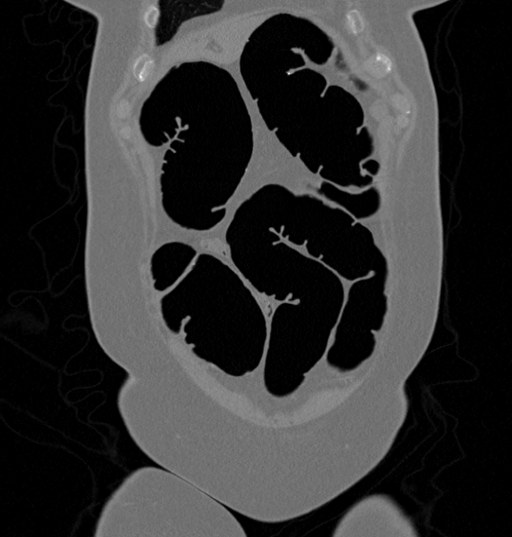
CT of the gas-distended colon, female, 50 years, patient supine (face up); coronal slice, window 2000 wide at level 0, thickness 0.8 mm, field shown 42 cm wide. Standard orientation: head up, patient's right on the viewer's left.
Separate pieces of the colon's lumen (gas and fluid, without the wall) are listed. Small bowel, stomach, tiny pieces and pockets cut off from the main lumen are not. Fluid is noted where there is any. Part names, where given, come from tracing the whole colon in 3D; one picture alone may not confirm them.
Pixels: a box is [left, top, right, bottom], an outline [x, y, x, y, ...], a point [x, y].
The open lumen of the colon shows in 7 places.
| Part | Side | Place | Width |
| --- | --- | --- | --- |
| transverse colon | on the patient's right | [140, 61, 252, 229] | 5.7 cm |
| cecum-ascending junction | on the patient's right | [152, 243, 195, 289] | 2.7 cm |
| cecum | on the patient's right | outline [201, 254, 219, 260, 237, 276, 264, 320, 265, 337, 259, 361, 239, 375, 225, 371, 194, 351, 195, 344, 186, 340, 185, 326, 190, 315, 180, 320, 177, 330, 170, 328, 164, 318, 162, 299, 187, 276] | 6.1 cm |
| sigmoid colon | on the patient's left | outline [271, 184, 349, 215, 351, 226, 359, 223, 370, 232, 385, 262, 385, 309, 379, 327, 369, 330, 372, 350, 342, 368, 327, 358, 349, 291, 375, 271, 348, 279, 322, 260, 322, 253, 310, 253, 307, 239, 297, 244, 283, 236, 283, 224, 278, 232, 268, 227, 279, 239, 273, 246, 282, 243, 320, 263, 342, 288, 321, 356, 282, 395, 270, 392, 265, 382, 272, 321, 281, 304, 297, 305, 300, 299, 290, 299, 291, 291, 278, 299, 255, 287, 235, 264, 226, 239, 236, 211] | 4.6 cm |
| transverse colon near the splenic flexure | on the patient's left | outline [280, 14, 309, 21, 332, 45, 329, 56, 321, 63, 312, 60, 304, 48, 291, 47, 289, 50, 304, 63, 285, 72, 288, 76, 306, 68, 312, 70, 325, 80, 321, 97, 330, 86, 336, 86, 358, 102, 362, 122, 355, 133, 364, 128, 371, 145, 358, 168, 361, 176, 371, 177, 368, 183, 337, 183, 321, 175, 321, 164, 316, 172, 311, 171, 301, 153, 293, 155, 279, 139, 278, 128, 269, 129, 260, 112, 259, 99, 251, 95, 241, 72, 241, 56, 252, 33, 267, 19] | 5.4 cm |
| transverse colon | on the patient's left | outline [323, 183, 329, 183, 340, 191, 350, 195, 358, 195, 372, 188, 378, 197, 377, 207, 371, 213, 357, 217, 344, 206, 335, 200, 332, 200, 323, 192, 320, 192, 319, 190] | 1.8 cm |
| transverse colon | on the patient's left | [363, 160, 378, 173] | 1.0 cm |